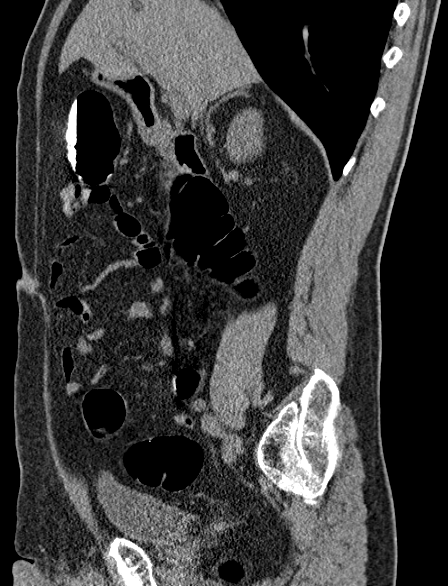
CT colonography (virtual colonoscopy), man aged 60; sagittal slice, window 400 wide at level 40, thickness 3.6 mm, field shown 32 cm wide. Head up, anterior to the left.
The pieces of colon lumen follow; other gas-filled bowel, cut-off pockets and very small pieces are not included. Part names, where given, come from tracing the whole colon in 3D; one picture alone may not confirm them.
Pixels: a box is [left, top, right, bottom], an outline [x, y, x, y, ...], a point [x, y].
Patient prone (lying on the front): fluid settles along the anterior wall.
The plane lies 5 cm right of the midline. Colon lumen: 5 pieces.
1. Colon: [67, 92, 118, 182]; 3.5 cm wide; 15% of it is fluid, tagged (810 HU), up to 9 mm deep, fluid at [67, 100, 79, 166].
2. Colon: [84, 391, 123, 426]; 2.3 cm wide; filled with gas.
3. Colon: [127, 437, 201, 488]; 2.6 cm wide; filled with gas.
4. Colon: outline [195, 177, 204, 178, 224, 199, 226, 211, 216, 218, 229, 216, 232, 222, 232, 227, 205, 249, 216, 247, 237, 229, 243, 245, 222, 263, 246, 254, 250, 257, 247, 270, 229, 276, 221, 274, 205, 262, 200, 252, 191, 261, 177, 244, 177, 236, 172, 236, 175, 224, 172, 205]; 3.2 cm wide; gas only.
5. Colon: [178, 370, 196, 395]; 1.2 cm wide; filled with gas.